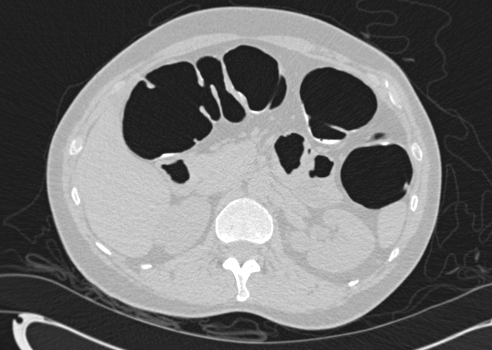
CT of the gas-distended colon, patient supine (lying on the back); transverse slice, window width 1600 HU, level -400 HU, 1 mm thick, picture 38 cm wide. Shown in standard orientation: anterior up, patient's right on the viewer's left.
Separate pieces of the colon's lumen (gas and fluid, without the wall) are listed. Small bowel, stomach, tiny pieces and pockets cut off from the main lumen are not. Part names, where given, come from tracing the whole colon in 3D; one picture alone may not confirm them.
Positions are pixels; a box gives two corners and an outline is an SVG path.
Level: about 12 cm above the top of the iliac crests. 4 separate pieces of colon lumen.
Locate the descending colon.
On the patient's left, x1=341 y1=145 x2=411 y2=208, 4.7 cm wide, no fluid.
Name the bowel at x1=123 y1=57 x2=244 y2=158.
Hepatic flexure running into the ascending colon, 5.2 cm wide, gas-filled; some tagged residue lies along the wall.
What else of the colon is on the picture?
Transverse colon near the hepatic flexure, near the midline, x1=224 y1=46 x2=285 y2=110, 3.5 cm wide, gas-filled; some tagged residue lies along the wall.
Transverse colon, on the patient's left, x1=300 y1=68 x2=376 y2=143, 4.2 cm wide, under 5% fluid, tagged bright, near 450 HU, up to 5 mm deep, fluid at x1=317 y1=138 x2=338 y2=143.